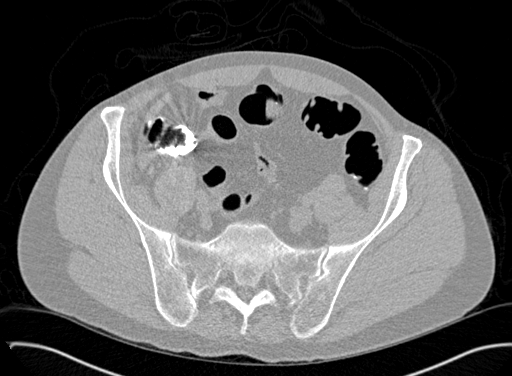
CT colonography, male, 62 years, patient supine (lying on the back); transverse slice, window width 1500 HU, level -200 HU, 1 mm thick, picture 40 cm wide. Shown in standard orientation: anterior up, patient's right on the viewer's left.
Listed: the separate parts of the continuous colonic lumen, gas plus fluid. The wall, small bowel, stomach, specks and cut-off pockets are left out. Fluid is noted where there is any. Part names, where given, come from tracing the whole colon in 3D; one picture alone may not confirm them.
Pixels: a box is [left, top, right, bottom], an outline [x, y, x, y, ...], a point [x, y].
Height: about 7 cm below the top of the iliac crests. 5 separate pieces of colon lumen.
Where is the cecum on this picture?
On the patient's right, [149, 119, 161, 141], 0.7 cm wide, gas, with bright residue at its wall; on the patient's right, [160, 148, 178, 155], 0.4 cm wide, filled with fluid, contrast-tagged, about 2530 HU.
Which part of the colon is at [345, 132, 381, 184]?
Sigmoid colon near the descending colon, 2.2 cm wide.
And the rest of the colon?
Sigmoid colon, near the midline, outline [260, 85, 267, 86, 277, 97, 276, 100, 271, 96, 265, 99, 264, 116, 267, 121, 271, 121, 265, 124, 248, 122, 240, 114, 239, 110, 243, 99, 247, 96, 256, 94, 257, 87], 2.0 cm wide.
Sigmoid colon, on the patient's left, outline [316, 97, 336, 102, 336, 109, 339, 112, 343, 110, 344, 103, 350, 105, 359, 113, 358, 122, 350, 130, 341, 134, 335, 132, 330, 137, 325, 137, 321, 130, 318, 131, 321, 126, 318, 122, 314, 124, 312, 130, 310, 129, 306, 124, 310, 117, 309, 114, 307, 112, 303, 118, 302, 114, 310, 101, 310, 108, 316, 104], 1.9 cm wide.